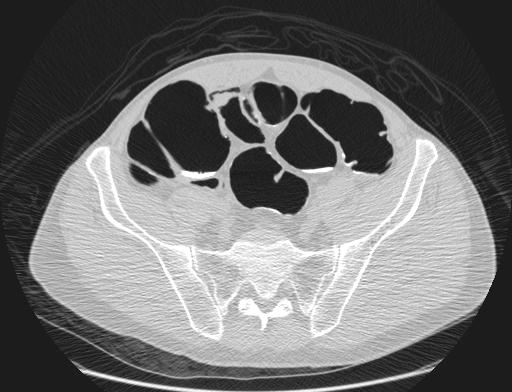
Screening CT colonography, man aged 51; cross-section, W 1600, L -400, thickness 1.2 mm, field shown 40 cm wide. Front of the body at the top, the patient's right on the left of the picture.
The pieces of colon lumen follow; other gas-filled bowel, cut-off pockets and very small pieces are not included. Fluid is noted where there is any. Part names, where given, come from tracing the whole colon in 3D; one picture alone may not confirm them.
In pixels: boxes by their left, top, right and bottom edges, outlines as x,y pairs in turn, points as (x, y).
Patient supine (lying on the back): fluid settles along the back wall.
The slice lies about 7 cm below the iliac crests. 7 separate pieces of colon lumen.
| Part | Side | Place | Width | Content |
| --- | --- | --- | --- | --- |
| cecum near the ascending colon | on the patient's right | outline (139,122,141,122,157,143,173,176,163,175,129,154,128,142,131,130) | 2.2 cm | gas |
| upper cecum or lowest ascending colon | on the patient's right | outline (132,165,138,167,149,175,153,176,155,180,148,183,141,182,131,172) | 0.9 cm | gas |
| cecum | on the patient's right | outline (179,81,202,88,207,102,203,107,215,113,219,133,229,141,228,152,212,175,184,175,183,167,153,134,145,117,153,97) | 4.4 cm | about 5% fluid, tagged (760 HU), up to 8 mm deep, fluid at (l=181, t=168, r=213, b=177) |
| sigmoid colon | near the midline | outline (258,147,264,148,265,153,281,168,273,174,275,183,285,172,305,182,307,195,297,211,283,213,270,206,249,207,237,198,231,185,230,169,240,154) | 3.3 cm | gas-filled; some tagged residue lies along the wall |
| sigmoid colon | near the midline | (l=254, t=82, r=296, b=123) | 1.9 cm | gas |
| sigmoid colon | on the patient's left | (l=276, t=115, r=335, b=172) | 3.3 cm | under 5% fluid, contrast-tagged, about 950 HU, up to 5 mm deep, fluid at (l=314, t=166, r=332, b=171) |
| sigmoid colon near the descending colon | on the patient's left | outline (322,90,345,96,351,105,354,102,367,103,378,110,385,129,377,134,380,137,385,135,392,151,384,165,388,166,382,172,352,168,358,161,347,162,340,141,310,117,311,105,302,107,301,100,305,95) | 3.5 cm | gas-filled; some tagged residue lies along the wall |